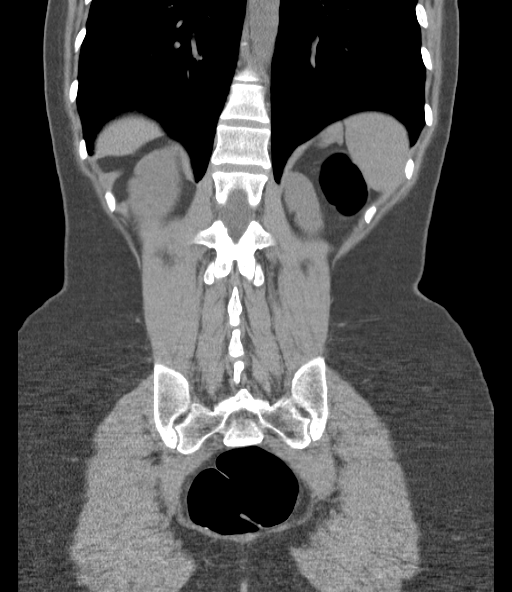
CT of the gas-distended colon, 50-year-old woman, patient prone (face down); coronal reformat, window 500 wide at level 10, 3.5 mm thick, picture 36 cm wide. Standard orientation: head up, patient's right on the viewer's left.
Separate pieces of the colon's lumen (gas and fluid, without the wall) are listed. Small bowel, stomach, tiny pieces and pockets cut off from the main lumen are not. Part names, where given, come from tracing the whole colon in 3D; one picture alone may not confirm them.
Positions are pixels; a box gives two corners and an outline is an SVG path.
Colon lumen: 2 pieces.
1. Rectum near the sigmoid colon, across the midline: x1=189 y1=448 x2=296 y2=533; 4.3 cm wide; gas-filled, no fluid.
2. Descending colon, on the patient's left: x1=321 y1=157 x2=365 y2=212; 2.7 cm wide; filled with gas.